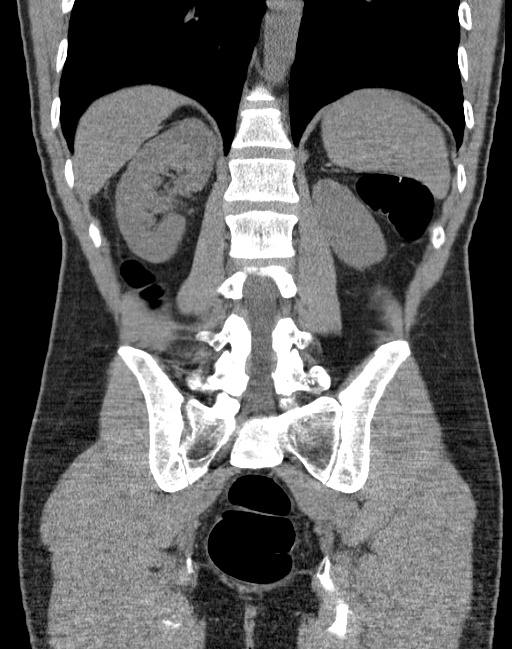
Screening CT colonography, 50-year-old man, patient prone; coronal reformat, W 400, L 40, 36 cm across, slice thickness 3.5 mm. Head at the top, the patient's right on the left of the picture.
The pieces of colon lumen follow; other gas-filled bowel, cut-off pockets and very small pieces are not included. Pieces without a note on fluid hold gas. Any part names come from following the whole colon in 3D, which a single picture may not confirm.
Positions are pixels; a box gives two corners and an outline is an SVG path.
4 separate pieces of colon lumen.
Ascending colon near the right colic (hepatic) flexure, on the patient's right, at outline M130 264H133L144 274L147 275L149 279L148 281L141 284L133 282L124 273L125 268Z: 0.9 cm wide. Rectum near the sigmoid colon, near the midline, at x1=209 y1=513 x2=293 y2=580: 4.3 cm wide. Rectosigmoid region, near the midline, at x1=230 y1=476 x2=288 y2=513: 2.2 cm wide. Descending colon, on the patient's left, at outline M371 175L395 177L399 185L404 179L410 180L427 190L431 197L430 208L427 220L417 235H405L398 228L400 223L390 219V207L385 211L383 205L373 206L360 194L358 182Z: 2.8 cm wide.